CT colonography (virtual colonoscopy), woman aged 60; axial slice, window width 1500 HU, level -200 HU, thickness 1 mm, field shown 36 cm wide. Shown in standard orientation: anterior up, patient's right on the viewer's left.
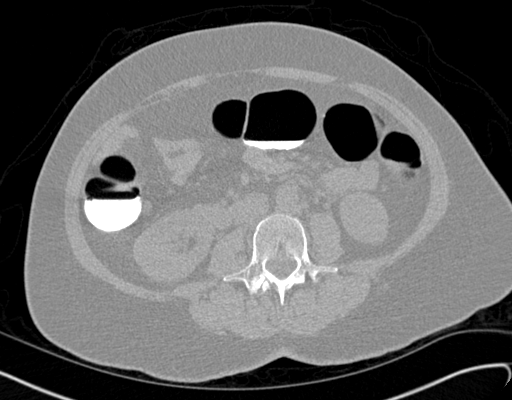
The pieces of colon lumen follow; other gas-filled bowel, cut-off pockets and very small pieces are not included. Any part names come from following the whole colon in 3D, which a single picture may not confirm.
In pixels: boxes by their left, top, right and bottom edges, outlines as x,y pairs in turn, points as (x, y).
Patient supine (lying on the back): fluid settles along the posterior wall.
Height: about 5 cm above the iliac crests. Colon lumen: 6 pieces.
Colon, on the patient's right, at (l=86, t=179, r=139, b=230): 2.8 cm wide, 75% of it is fluid, tagged bright, near 1080 HU, up to 26 mm deep, fluid at (l=86, t=195, r=139, b=230). Colon, on the patient's right, at (l=101, t=156, r=134, b=180): 1.5 cm wide, no fluid. Colon, on the patient's right, at (l=213, t=100, r=245, b=137): 2.2 cm wide, gas only. Colon, near the midline, at (l=244, t=90, r=315, b=148): 4.1 cm wide, fluid fills about 15%, contrast-tagged, about 1150 HU, up to 8 mm deep, fluid at (l=244, t=138, r=303, b=148). Colon, on the patient's left, at (l=324, t=104, r=376, b=160): 3.4 cm wide, gas only. Colon, on the patient's left, at (l=381, t=132, r=420, b=167): 1.9 cm wide, gas-filled, no fluid.